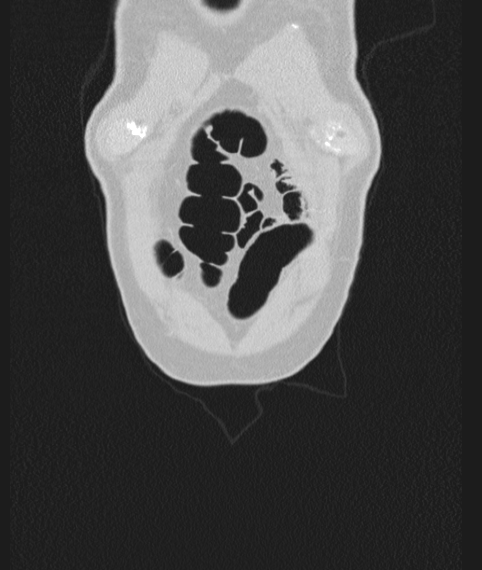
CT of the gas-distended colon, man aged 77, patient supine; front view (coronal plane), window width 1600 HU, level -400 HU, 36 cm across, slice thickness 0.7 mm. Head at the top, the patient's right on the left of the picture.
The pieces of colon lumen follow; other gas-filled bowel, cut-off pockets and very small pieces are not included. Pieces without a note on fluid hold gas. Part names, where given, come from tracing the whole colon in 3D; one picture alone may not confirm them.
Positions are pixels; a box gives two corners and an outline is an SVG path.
The open lumen of the colon shows in 4 places.
1. Transverse colon, on the patient's right: outline M162 241L167 242L173 249L170 253L171 254L177 252L180 255L182 261L181 269L173 275H168L164 271V263L160 262L159 259L158 248Z; 1.4 cm wide.
2. Transverse colon, near the midline: outline M202 129L216 145L214 150L226 157L219 163L232 166L240 176L236 194L221 196L234 201L239 218L236 230L220 232L233 238L232 247L224 252L225 261L207 263L220 272L214 285H208L203 277L201 264L205 262L180 236L181 227L194 226L180 217L183 201L202 195L189 189L187 179L190 167L199 163L193 148L194 138Z; 3.0 cm wide.
3. Transverse colon, near the midline: x1=210 y1=111 x2=265 y2=156; 2.3 cm wide.
4. Sigmoid colon, on the patient's left: outline M299 224L308 228L309 239L280 268L263 303L247 316L233 314L229 308V295L247 251L261 234L282 225Z; 2.9 cm wide.